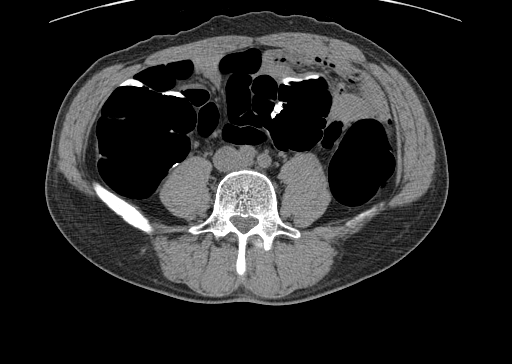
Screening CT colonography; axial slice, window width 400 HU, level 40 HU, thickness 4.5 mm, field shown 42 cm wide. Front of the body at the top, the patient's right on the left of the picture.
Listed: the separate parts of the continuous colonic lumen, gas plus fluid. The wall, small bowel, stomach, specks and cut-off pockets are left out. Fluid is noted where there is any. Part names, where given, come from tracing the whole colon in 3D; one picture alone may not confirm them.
Pixels: a box is [left, top, right, bottom], an outline [x, y, x, y, ...], a point [x, y].
The fluid lies against the anterior wall of the bowel, so the patient is prone (face down).
Height: at the top of the iliac crests. 3 separate pieces of colon lumen.
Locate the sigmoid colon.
On the patient's left, [264, 75, 330, 150], 3.4 cm wide, fluid fills about 5%, contrast-tagged, about 330 HU, fluid at [283, 75, 320, 86].
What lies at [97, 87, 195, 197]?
Cecum near the ascending colon, 4.9 cm wide, gas, with bright residue at its wall.
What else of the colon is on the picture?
Descending colon near the sigmoid colon, on the patient's left, [329, 120, 393, 204], 4.3 cm wide.